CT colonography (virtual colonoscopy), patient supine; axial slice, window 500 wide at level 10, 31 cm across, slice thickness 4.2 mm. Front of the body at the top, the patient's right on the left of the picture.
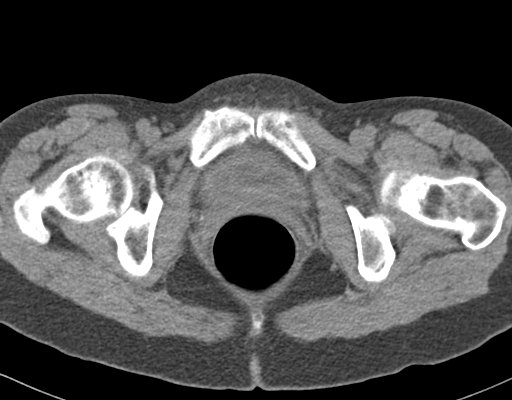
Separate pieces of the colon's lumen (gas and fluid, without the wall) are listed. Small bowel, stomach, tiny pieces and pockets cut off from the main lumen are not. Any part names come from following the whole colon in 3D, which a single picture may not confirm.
Boxes give (left top right bottom), outlines (x y x y ...) and points (x y), in pixels.
Level: about 16 cm below the iliac crests. The open lumen of the colon shows in one place.
1. Rectum, near the midline: (215 219 292 284); 3.9 cm wide; gas only.
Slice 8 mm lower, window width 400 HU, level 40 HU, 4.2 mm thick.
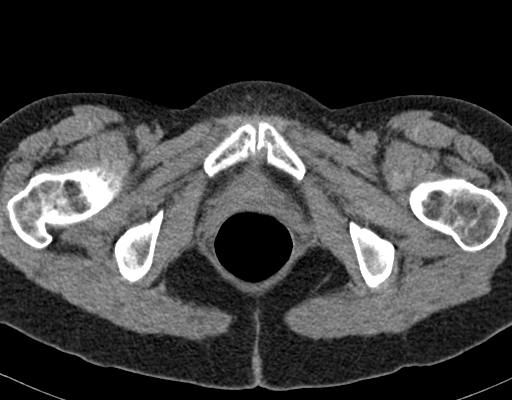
Colon lumen: one piece.
1. Rectum, near the midline: (216 216 290 278); 3.7 cm wide; filled with gas.
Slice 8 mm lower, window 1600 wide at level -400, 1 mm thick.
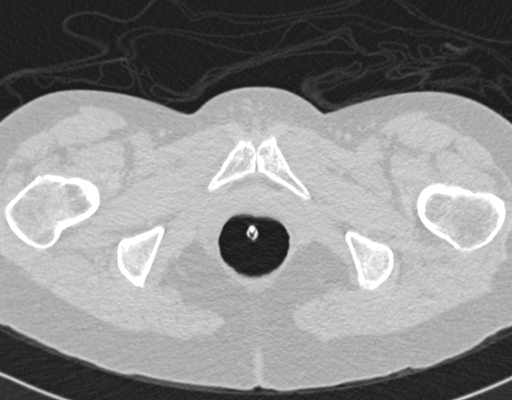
One piece of colon lumen.
1. Rectum, near the midline: (219 217 288 275); 3.5 cm wide; no fluid.